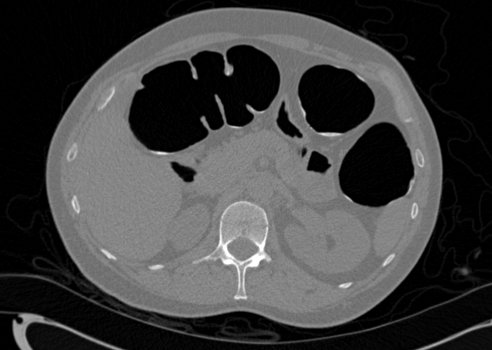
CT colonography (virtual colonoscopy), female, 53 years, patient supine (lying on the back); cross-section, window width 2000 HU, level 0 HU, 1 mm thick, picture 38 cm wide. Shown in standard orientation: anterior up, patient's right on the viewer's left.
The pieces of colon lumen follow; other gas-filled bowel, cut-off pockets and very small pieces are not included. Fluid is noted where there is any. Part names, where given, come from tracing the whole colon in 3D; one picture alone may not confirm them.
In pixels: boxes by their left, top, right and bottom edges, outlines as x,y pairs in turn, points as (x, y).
Height: about 13 cm above the iliac crests. The open lumen of the colon shows in 3 places.
1. Right colic (hepatic) flexure running into the ascending colon, on the patient's right: outline (240,45,264,53,277,68,277,91,267,107,257,110,246,103,252,118,243,125,229,124,224,105,215,93,222,124,213,129,201,115,199,120,207,131,203,138,181,149,166,151,151,149,137,137,129,116,136,92,145,87,144,75,157,67,186,61,191,77,197,80,191,59,207,51,222,56,222,71,229,77,234,66,228,61,227,51); 5.4 cm wide; gas, with bright residue at its wall.
2. Transverse colon, on the patient's left: (l=299, t=65, r=373, b=136); 4.9 cm wide; under 5% fluid, contrast-tagged, about 470 HU, up to 4 mm deep, fluid at (l=320, t=132, r=342, b=136).
3. Descending colon, on the patient's left: (l=339, t=123, r=413, b=206); 5.2 cm wide; gas, with bright residue at its wall.